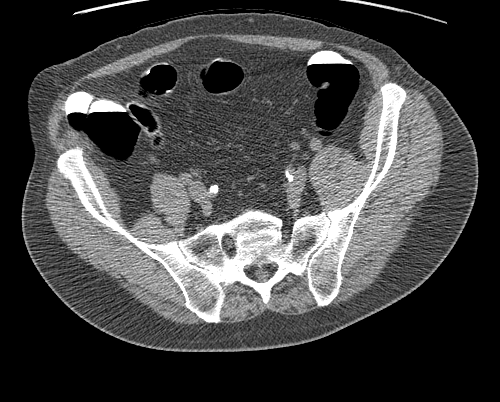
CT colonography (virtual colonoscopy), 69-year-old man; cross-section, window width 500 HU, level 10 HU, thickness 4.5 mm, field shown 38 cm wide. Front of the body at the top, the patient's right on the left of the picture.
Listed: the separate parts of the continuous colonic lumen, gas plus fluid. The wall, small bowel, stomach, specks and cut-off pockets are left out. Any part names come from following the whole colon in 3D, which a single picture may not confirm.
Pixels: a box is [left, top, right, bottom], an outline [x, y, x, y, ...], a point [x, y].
The fluid lies against the anterior wall of the bowel, so the patient is prone.
The slice lies about 7 cm below the iliac crests. 4 separate pieces of colon lumen.
1. Cecum, on the patient's right: outline [75, 93, 84, 93, 93, 102, 110, 102, 125, 110, 124, 113, 138, 130, 127, 153, 115, 156, 88, 134, 89, 113, 83, 114, 79, 126, 73, 123, 68, 113, 68, 99]; 3.1 cm wide; 30% of it is fluid, tagged bright, near 1130 HU, up to 18 mm deep, fluid at [68, 93, 125, 115].
2. Sigmoid colon, on the patient's right: [149, 66, 175, 89]; 1.8 cm wide; gas, with bright residue at its wall.
3. Sigmoid colon, near the midline: [204, 63, 242, 91]; 2.1 cm wide; filled with gas.
4. Sigmoid colon, on the patient's left: outline [322, 51, 334, 52, 349, 61, 358, 76, 355, 90, 344, 113, 333, 128, 322, 127, 316, 113, 319, 94, 322, 90, 328, 90, 333, 85, 332, 82, 324, 79, 314, 83, 308, 72, 310, 59]; 2.2 cm wide; 15% of it is fluid, tagged (1130 HU), up to 12 mm deep, fluid at [309, 51, 350, 66].